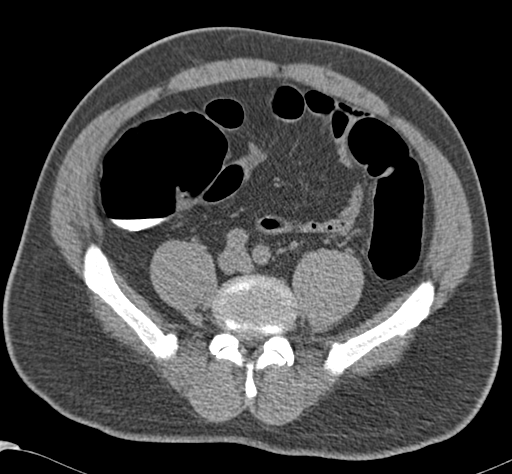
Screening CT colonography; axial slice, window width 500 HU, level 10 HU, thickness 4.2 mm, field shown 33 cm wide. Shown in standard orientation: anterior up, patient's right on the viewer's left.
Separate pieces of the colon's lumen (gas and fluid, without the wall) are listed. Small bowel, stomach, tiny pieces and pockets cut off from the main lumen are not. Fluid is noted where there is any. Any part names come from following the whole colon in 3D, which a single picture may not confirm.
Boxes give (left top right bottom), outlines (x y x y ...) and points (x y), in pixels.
The fluid lies against the back wall of the bowel, so the patient is supine.
The slice lies about 1 cm below the iliac crests. Colon lumen: 3 pieces.
| Part | Side | Place | Width | Content |
| --- | --- | --- | --- | --- |
| cecum near the ascending colon | on the patient's right | (103 113 225 229) | 4.6 cm | fluid fills about 5%, tagged (450 HU), up to 10 mm deep, fluid at (111 214 169 229) |
| junction of the sigmoid and descending colon | on the patient's left | (350 119 406 174) | 2.7 cm | gas |
| descending colon | on the patient's left | (369 160 422 276) | 3.1 cm | gas |
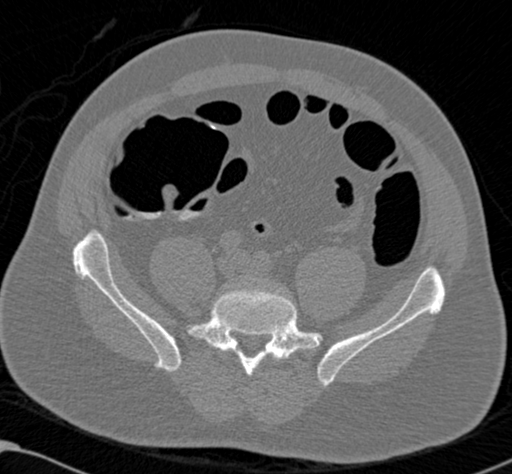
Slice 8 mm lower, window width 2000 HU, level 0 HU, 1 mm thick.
3 separate pieces of colon lumen.
| Part | Side | Place | Width | Content |
| --- | --- | --- | --- | --- |
| cecum near the ascending colon | on the patient's right | (110 116 227 217) | 4.3 cm | 5% of it is fluid, contrast-tagged, about 320 HU, up to 7 mm deep, fluid at (175 207 199 217) and (136 209 162 217) |
| junction of the sigmoid and descending colon | on the patient's left | (344 121 394 170) | 2.8 cm | gas |
| descending colon | on the patient's left | (373 172 419 265) | 2.8 cm | gas |
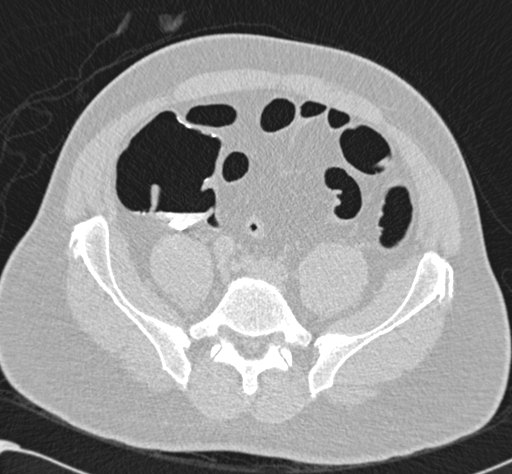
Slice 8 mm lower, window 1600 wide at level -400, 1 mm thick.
Colon lumen: 3 pieces.
| Part | Side | Place | Width | Content |
| --- | --- | --- | --- | --- |
| cecum near the ascending colon | on the patient's right | (117 111 219 230) | 4.2 cm | fluid fills about 10%, contrast-tagged, about 590 HU, up to 14 mm deep, fluid at (157 210 207 230) |
| junction of the sigmoid and descending colon | on the patient's left | (340 126 389 173) | 2.6 cm | gas |
| descending colon | on the patient's left | (379 187 411 246) | 1.8 cm | gas |